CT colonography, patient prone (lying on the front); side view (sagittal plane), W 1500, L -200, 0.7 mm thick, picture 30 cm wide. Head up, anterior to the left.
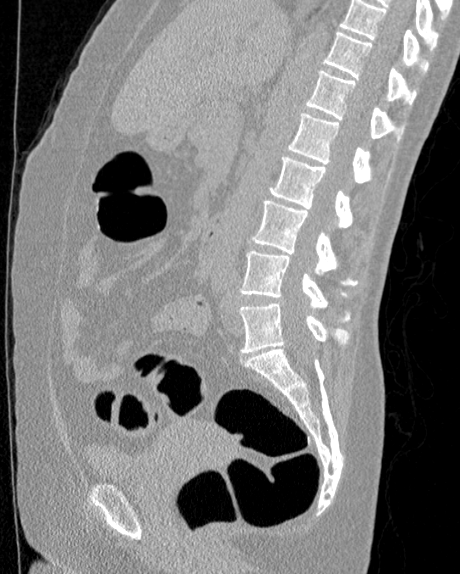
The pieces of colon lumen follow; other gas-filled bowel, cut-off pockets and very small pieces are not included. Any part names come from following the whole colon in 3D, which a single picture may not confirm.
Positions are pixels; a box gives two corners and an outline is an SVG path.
The plane lies in the midline. Colon lumen: 8 pieces.
1. Transverse colon: x1=93 y1=152 x2=166 y2=240; 3.2 cm wide; filled with gas.
2. Sigmoid colon: x1=96 y1=392 x2=114 y2=421; 1.0 cm wide; filled with gas.
3. Sigmoid colon: x1=119 y1=395 x2=147 y2=428; 1.5 cm wide; gas-filled, no fluid.
4. Sigmoid colon: x1=136 y1=355 x2=162 y2=376; 1.0 cm wide; gas-filled, no fluid.
5. Sigmoid colon: x1=158 y1=361 x2=200 y2=415; 2.3 cm wide; gas-filled, no fluid.
6. Rectum: x1=177 y1=472 x2=235 y2=528; 3.0 cm wide; no fluid.
7. Sigmoid colon: outline M233 390H248L268 401L302 431L306 445L274 456L243 445L244 435L241 432L232 433L215 419L219 401Z; 2.9 cm wide; filled with gas.
8. Rectum near the sigmoid colon: x1=228 y1=455 x2=318 y2=527; 2.9 cm wide; gas-filled, no fluid.